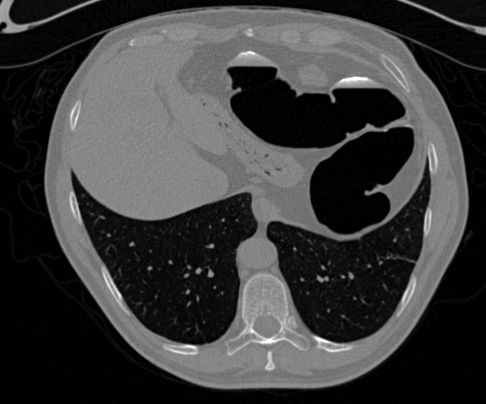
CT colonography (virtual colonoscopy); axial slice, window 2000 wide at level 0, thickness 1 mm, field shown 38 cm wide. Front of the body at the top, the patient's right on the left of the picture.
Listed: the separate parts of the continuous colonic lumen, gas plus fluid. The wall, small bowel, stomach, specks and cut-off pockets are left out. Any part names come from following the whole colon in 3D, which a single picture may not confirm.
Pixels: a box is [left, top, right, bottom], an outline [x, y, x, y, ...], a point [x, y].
Position: prone, as the fluid layers on the front side.
Height: about 20 cm above the top of the iliac crests. The open lumen of the colon shows in 2 places.
1. Colonic loop, on the patient's left: outline [247, 50, 274, 63, 274, 78, 285, 82, 296, 98, 303, 94, 326, 94, 333, 104, 333, 86, 340, 79, 362, 76, 384, 86, 399, 101, 404, 113, 382, 126, 366, 122, 357, 130, 346, 131, 344, 138, 328, 146, 293, 147, 268, 142, 245, 125, 231, 106, 231, 98, 242, 88, 233, 88, 228, 63, 237, 53]; 4.4 cm wide; about 10% fluid, about 180 HU, up to 14 mm deep, fluid at [228, 50, 275, 67] and [333, 76, 384, 90].
2. Colonic loop, on the patient's left: outline [393, 128, 411, 129, 411, 152, 388, 182, 376, 183, 363, 191, 365, 196, 385, 195, 389, 202, 385, 216, 350, 233, 337, 232, 320, 222, 310, 193, 316, 167, 365, 133, 384, 133]; 4.2 cm wide; no fluid.